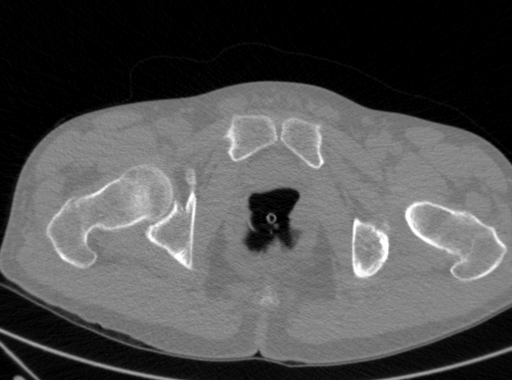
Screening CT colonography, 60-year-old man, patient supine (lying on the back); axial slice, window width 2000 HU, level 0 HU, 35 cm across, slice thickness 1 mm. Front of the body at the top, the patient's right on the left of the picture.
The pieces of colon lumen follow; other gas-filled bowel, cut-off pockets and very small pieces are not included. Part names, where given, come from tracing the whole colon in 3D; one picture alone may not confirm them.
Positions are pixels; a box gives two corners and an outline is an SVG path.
Level: about 17 cm below the iliac crests. The open lumen of the colon shows in one place.
1. Rectum, near the midline: outline M284 189L295 191L298 196L286 214L288 219L287 239H282L278 233H274L271 239L262 246L252 247L248 243V239L252 232L257 233L258 230L252 219L254 214L250 207V198L254 194L260 195Z; 2.4 cm wide; gas only.